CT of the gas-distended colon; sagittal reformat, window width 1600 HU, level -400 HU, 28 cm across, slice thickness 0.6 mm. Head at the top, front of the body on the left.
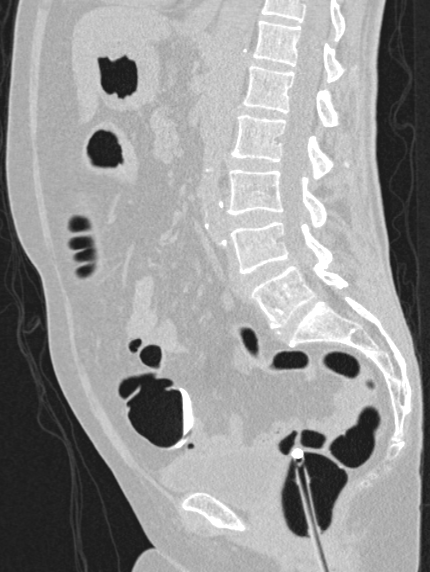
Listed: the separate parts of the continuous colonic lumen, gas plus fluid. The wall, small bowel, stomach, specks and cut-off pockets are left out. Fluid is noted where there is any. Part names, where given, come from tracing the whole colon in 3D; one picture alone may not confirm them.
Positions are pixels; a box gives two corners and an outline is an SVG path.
Position: supine (face up), as the fluid layers on the back side.
The plane lies in the midline. Colon lumen: 10 pieces.
1. Loop of colon: x1=71 y1=218 x2=87 y2=231; 0.9 cm wide.
2. Loop of colon: x1=71 y1=238 x2=90 y2=248; 0.8 cm wide.
3. Loop of colon: x1=76 y1=249 x2=92 y2=259; 0.6 cm wide.
4. Loop of colon: x1=119 y1=375 x2=192 y2=446; 3.5 cm wide; about 15% fluid, tagged (910 HU), up to 10 mm deep, fluid at x1=177 y1=388 x2=192 y2=445.
5. Loop of colon: x1=242 y1=329 x2=256 y2=352; 0.8 cm wide.
6. Loop of colon: x1=274 y1=351 x2=306 y2=368; 1.0 cm wide.
7. Rectum: outline M292 462L294 466V477L291 480L297 487L304 515L306 524V532L304 535L297 534L290 528L283 503V492Z; 1.2 cm wide.
8. Rectum: outline M305 452L325 457L344 471L346 475V480L331 505L330 520L324 529L321 528L317 518L310 486L311 477L304 464Z; 2.1 cm wide.
9. Loop of colon: x1=325 y1=353 x2=358 y2=376; 1.3 cm wide.
10. Loop of colon: outline M367 408L373 409L378 418L377 424L372 430L373 446L362 463L357 466H348L332 453L331 445L339 436H345L349 429L357 426L360 415Z; 2.1 cm wide.